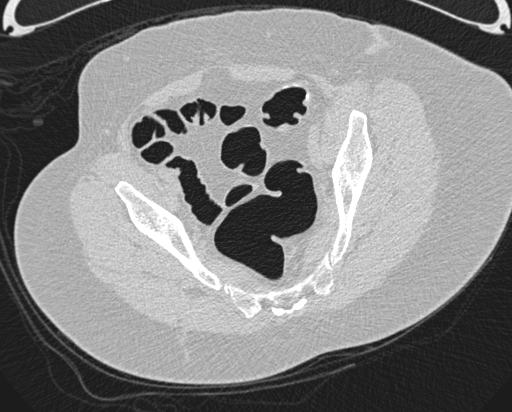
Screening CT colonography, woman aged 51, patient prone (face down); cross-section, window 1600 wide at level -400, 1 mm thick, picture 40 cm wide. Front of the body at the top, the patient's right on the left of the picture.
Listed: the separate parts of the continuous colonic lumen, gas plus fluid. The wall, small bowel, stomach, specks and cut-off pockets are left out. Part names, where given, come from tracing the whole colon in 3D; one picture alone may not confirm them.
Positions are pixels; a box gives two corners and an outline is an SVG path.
Level: about 8 cm below the top of the iliac crests. 3 separate pieces of colon lumen.
1. Sigmoid colon near the rectum, near the midline: outline M286 161L300 164L296 172L310 176L316 209L311 224L304 230L288 236L270 235L283 255L280 276L271 278L221 252L215 244V234L236 207L260 195H282L280 189H269L265 178L274 165Z; 4.0 cm wide; filled with gas.
2. Sigmoid colon, near the midline: x1=221 y1=127 x2=265 y2=175; 2.5 cm wide; no fluid.
3. Sigmoid colon, near the midline: x1=263 y1=88 x2=305 y2=126; 2.1 cm wide; gas-filled; some tagged residue lies along the wall.